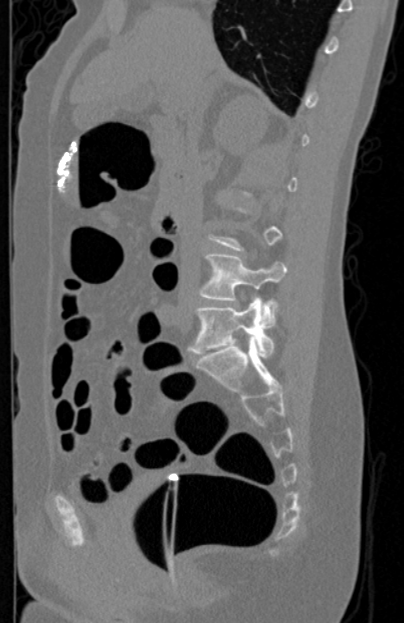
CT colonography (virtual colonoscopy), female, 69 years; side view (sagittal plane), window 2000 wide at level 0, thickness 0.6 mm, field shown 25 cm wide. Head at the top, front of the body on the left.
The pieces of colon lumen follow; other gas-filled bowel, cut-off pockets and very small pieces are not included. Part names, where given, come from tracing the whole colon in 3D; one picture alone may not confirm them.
In pixels: boxes by their left, top, right and bottom edges, outlines as x,y pairs in turn, points as (x, y).
Position: prone (face down), as the fluid layers on the anterior side.
The plane lies 2 cm right of the midline. 9 separate pieces of colon lumen.
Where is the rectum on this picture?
Outline (163,485,159,490,163,495,160,528,162,555,159,559,161,567,151,561,142,549,138,540,135,522,137,513,145,501), 1.6 cm wide, gas-filled, no fluid; (l=175, t=475, r=275, b=550), 4.2 cm wide, gas-filled, no fluid.
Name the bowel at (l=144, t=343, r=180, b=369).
Sigmoid colon, 1.6 cm wide, gas-filled, no fluid.
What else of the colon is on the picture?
Transverse colon, (l=57, t=123, r=153, b=206), 3.2 cm wide, fluid fills about 20%, contrast-tagged, about 500 HU, up to 17 mm deep, fluid at (l=57, t=134, r=83, b=204).
Transverse colon, (l=60, t=228, r=122, b=283), 3.1 cm wide, a trace of fluid.
Sigmoid colon, (l=136, t=439, r=178, b=467), 1.6 cm wide, gas-filled, no fluid.
Sigmoid colon, (l=161, t=372, r=193, b=399), 1.5 cm wide, filled with gas.
Sigmoid colon, (l=176, t=402, r=226, b=454), 2.8 cm wide, gas-filled, no fluid.
Upper rectum or lowest sigmoid colon, outline (237,434,249,435,261,446,273,471,270,483,260,483,238,472,225,470,218,465,216,454,226,441), 2.4 cm wide, no fluid.